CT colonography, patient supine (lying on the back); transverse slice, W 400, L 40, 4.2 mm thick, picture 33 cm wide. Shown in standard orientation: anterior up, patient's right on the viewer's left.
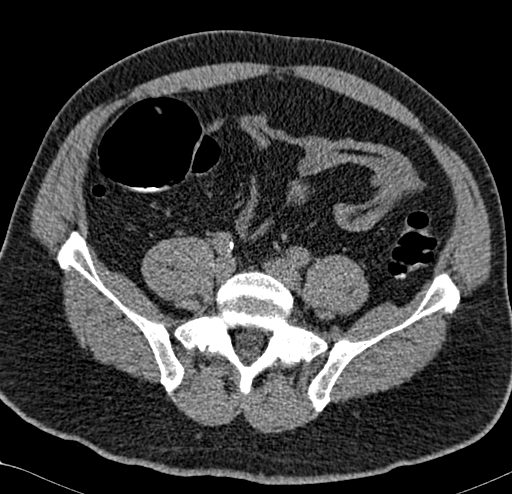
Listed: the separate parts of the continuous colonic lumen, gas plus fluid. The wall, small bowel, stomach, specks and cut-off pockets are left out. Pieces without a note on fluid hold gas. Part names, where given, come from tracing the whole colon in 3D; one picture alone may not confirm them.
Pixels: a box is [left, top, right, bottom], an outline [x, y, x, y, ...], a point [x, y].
Height: about 3 cm below the top of the iliac crests. 4 separate pieces of colon lumen.
1. Cecum-ascending junction, on the patient's right: [99, 99, 198, 191]; 4.7 cm wide; under 5% fluid, tagged (200 HU), up to 4 mm deep, fluid at [129, 185, 159, 191].
2. Cecum, on the patient's right: [194, 139, 217, 170]; 1.2 cm wide.
3. Junction of the sigmoid and descending colon, on the patient's left: outline [412, 234, 424, 239, 432, 239, 434, 241, 432, 247, 426, 245, 421, 247, 419, 250, 419, 253, 422, 256, 430, 255, 426, 261, 406, 261, 400, 256, 394, 254, 394, 251, 396, 249, 401, 250, 404, 247, 403, 243, 401, 242, 404, 236]; 1.1 cm wide.
4. Junction of the sigmoid and descending colon, on the patient's left: [409, 213, 426, 225]; 0.9 cm wide.